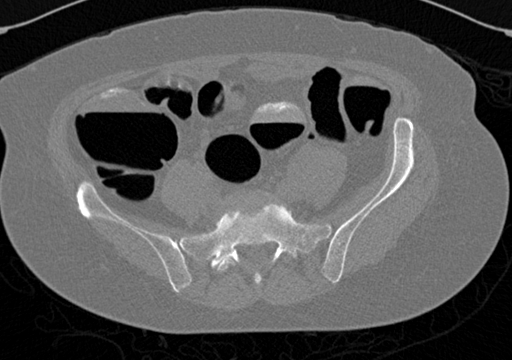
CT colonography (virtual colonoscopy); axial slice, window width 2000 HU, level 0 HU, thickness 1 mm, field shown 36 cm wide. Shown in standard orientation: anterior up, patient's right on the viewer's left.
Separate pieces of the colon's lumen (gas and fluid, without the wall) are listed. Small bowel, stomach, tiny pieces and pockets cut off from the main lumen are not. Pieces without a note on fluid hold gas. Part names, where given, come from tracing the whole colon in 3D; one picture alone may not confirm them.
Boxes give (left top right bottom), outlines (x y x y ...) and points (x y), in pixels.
Patient prone (face down): fluid settles along the anterior wall.
Height: about 3 cm below the iliac crests. The open lumen of the colon shows in 5 places.
1. Cecum, on the patient's right: (76 88 176 169); 5.1 cm wide; 20% of it is fluid, not tagged, about 60 HU, up to 20 mm deep, fluid at (77 88 153 116).
2. Cecum, on the patient's right: outline (98 167 110 171 121 171 115 174 115 177 126 175 152 176 152 190 142 199 126 197 120 194 116 187 108 186 103 182 111 177 101 176 98 173); 1.7 cm wide.
3. Sigmoid colon near the rectum, near the midline: (206 135 259 181); 3.2 cm wide.
4. Sigmoid colon, near the midline: (250 101 304 148); 3.0 cm wide; fluid fills about 50%, tagged bright, near 220 HU, up to 18 mm deep, fluid at (251 101 304 125).
5. Sigmoid-descending junction, on the patient's left: (344 75 389 135); 3.0 cm wide; about 20% fluid, untagged (90 HU), up to 11 mm deep, fluid at (348 75 386 90).